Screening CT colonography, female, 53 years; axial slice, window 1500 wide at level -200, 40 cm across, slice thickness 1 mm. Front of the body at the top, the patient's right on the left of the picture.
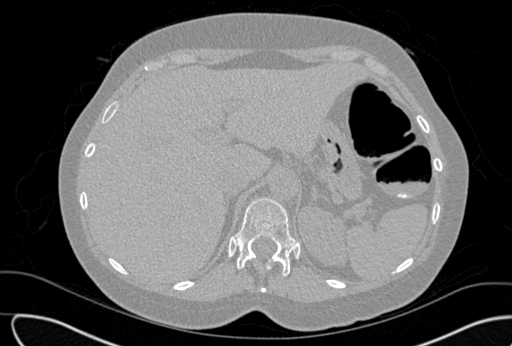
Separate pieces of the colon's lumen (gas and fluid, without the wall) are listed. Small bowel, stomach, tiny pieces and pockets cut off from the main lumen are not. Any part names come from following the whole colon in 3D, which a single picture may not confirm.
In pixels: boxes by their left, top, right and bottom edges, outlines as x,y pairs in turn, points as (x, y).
The fluid lies against the posterior wall of the bowel, so the patient is supine.
Height: about 14 cm above the top of the iliac crests. 2 separate pieces of colon lumen.
1. Splenic flexure running into the transverse colon, on the patient's left: (l=349, t=84, r=414, b=156); 4.1 cm wide; gas-filled, no fluid.
2. Splenic flexure, on the patient's left: (l=377, t=146, r=430, b=200); 3.4 cm wide; fluid fills about 35%, untagged (20 HU), up to 17 mm deep, fluid at (l=377, t=179, r=428, b=200).